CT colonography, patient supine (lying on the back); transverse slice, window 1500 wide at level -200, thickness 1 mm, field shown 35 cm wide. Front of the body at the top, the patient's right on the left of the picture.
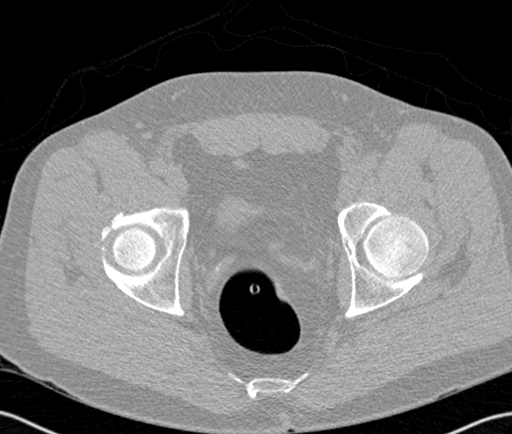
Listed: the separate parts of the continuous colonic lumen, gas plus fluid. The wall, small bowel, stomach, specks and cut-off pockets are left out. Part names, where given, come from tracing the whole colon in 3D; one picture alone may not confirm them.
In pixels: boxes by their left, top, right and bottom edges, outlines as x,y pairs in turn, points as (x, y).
The slice lies about 15 cm below the top of the iliac crests. One piece of colon lumen.
Rectum, near the midline, at (l=220, t=272, r=299, b=353): 4.0 cm wide, filled with gas.